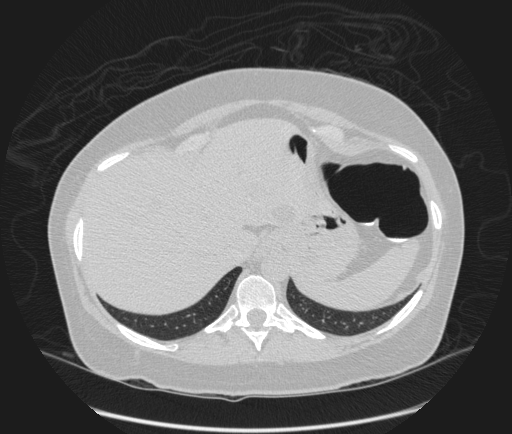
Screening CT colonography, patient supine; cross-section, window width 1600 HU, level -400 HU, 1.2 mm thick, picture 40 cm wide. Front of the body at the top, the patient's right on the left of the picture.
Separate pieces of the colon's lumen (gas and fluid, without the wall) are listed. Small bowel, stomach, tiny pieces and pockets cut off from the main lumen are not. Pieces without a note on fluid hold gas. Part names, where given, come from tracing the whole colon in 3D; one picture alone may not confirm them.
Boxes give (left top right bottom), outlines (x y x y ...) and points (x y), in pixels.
Height: about 20 cm above the top of the iliac crests. The open lumen of the colon shows in one place.
Left colic (splenic) flexure, on the patient's left, at (323 163 427 242): 4.2 cm wide, a little fluid, tagged (430 HU), up to 5 mm deep, fluid at (388 237 410 242).